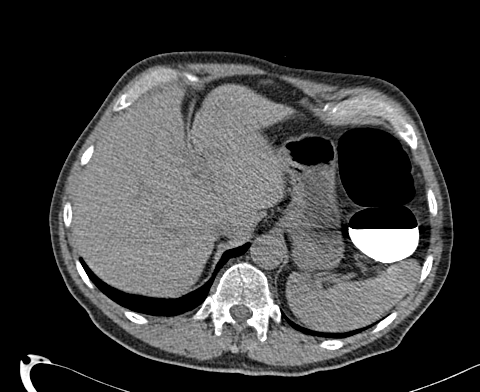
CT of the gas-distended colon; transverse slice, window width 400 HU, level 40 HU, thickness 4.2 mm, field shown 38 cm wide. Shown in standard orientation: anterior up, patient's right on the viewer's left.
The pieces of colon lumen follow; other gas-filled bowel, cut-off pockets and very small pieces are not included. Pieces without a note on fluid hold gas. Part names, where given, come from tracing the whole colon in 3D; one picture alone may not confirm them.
Boxes give (left top right bottom), outlines (x y x y ...) and points (x y), in pixels.
Patient supine (face up): fluid settles along the back wall.
Level: about 15 cm above the iliac crests. 2 separate pieces of colon lumen.
| Part | Side | Place | Width | Content |
| --- | --- | --- | --- | --- |
| loop of colon | on the patient's left | (340 130 411 205) | 5.2 cm | gas |
| loop of colon | on the patient's left | (350 207 416 261) | 4.1 cm | fluid fills about 65%, tagged bright, near 1000 HU, up to 28 mm deep, fluid at (350 226 416 261) |